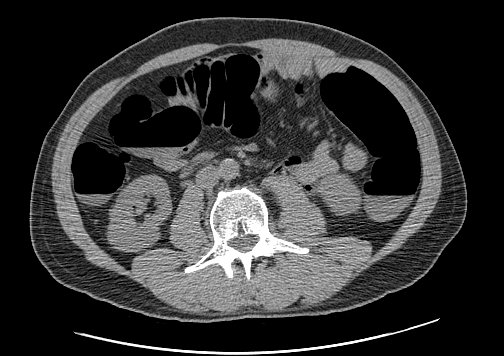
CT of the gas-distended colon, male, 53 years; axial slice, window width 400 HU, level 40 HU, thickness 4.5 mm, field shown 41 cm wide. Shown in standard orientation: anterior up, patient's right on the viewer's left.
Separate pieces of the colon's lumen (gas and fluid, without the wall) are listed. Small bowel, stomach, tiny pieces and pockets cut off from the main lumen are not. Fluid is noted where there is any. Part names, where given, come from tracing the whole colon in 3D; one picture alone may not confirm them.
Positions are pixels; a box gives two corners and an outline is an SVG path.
Position: supine (face up), as the fluid layers on the posterior side.
Height: about 5 cm above the top of the iliac crests. The open lumen of the colon shows in 6 places.
1. Colon, on the patient's right: x1=73 y1=144 x2=123 y2=206; 3.4 cm wide; about 20% fluid, not tagged, about 40 HU, up to 14 mm deep, fluid at x1=75 y1=190 x2=115 y2=206.
2. Colon, on the patient's right: outline M133 97L147 102L144 106H137L136 111L150 110L147 116L136 119L140 125L171 109H185L196 116L199 127L193 137L181 145L178 169H166L154 164L149 157L131 155L115 140V120L123 113L124 102Z; 3.6 cm wide; 25% of it is fluid, untagged (50 HU), up to 21 mm deep, fluid at x1=121 y1=145 x2=182 y2=170.
3. Colon, on the patient's right: x1=195 y1=68 x2=208 y2=93; 1.1 cm wide.
4. Colon, near the midline: x1=208 y1=63 x2=223 y2=124; 1.1 cm wide.
5. Colon, near the midline: x1=225 y1=56 x2=258 y2=135; 2.4 cm wide.
6. Colon, on the patient's left: outline M351 68L371 77L394 98L415 140L417 202L389 221H373L364 212L366 186L379 181L373 177L374 166L387 156L374 155L322 95L327 77L345 75Z; 4.2 cm wide; about 15% fluid, not tagged, about 60 HU, up to 26 mm deep, fluid at x1=364 y1=191 x2=417 y2=222.
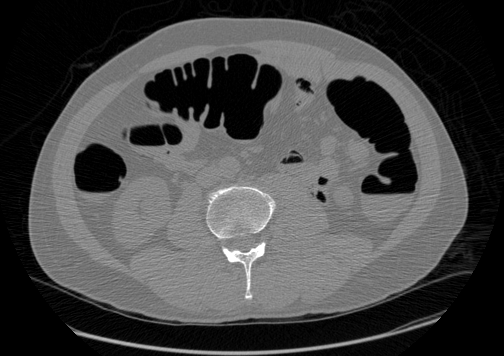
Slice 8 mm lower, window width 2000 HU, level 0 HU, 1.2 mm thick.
4 separate pieces of colon lumen.
1. Colon, on the patient's right: x1=74 y1=144 x2=125 y2=202; 3.7 cm wide; about 15% fluid, untagged (30 HU), up to 11 mm deep, fluid at x1=78 y1=189 x2=113 y2=202.
2. Colon, on the patient's right: outline M166 124L176 127L181 137L177 143H169L164 146L167 148L164 152V158L159 160L150 159L145 154L135 150L134 144L130 140L132 130L147 126H158L164 141L162 145L164 146L168 143L163 130V126Z; 2.4 cm wide; about 30% fluid, untagged (60 HU), up to 14 mm deep, fluid at x1=134 y1=144 x2=167 y2=160.
3. Colon, near the midline: outline M237 54L250 56L256 62L252 90L261 66L273 67L280 76V85L263 105L262 123L252 138L232 137L224 125L223 111L218 125L206 127L208 102L196 120L192 106L187 108L188 116L184 118L175 106L165 111L145 92L147 83L154 82L155 76L165 70H170L175 86V68H180L185 81L187 63L195 77L194 62L202 58L208 61L206 87L210 89L213 59L223 58L227 71L228 58Z; 3.3 cm wide.
4. Colon, on the patient's left: outline M358 77L383 89L397 105L409 134L407 149L416 172V205L384 224L374 223L362 214V184L372 175L382 184L390 185L391 178L382 175L379 167L399 153L378 151L375 142L362 137L342 120L327 95L331 82Z; 4.1 cm wide; 20% of it is fluid, untagged (60 HU), up to 28 mm deep, fluid at x1=361 y1=191 x2=416 y2=224.
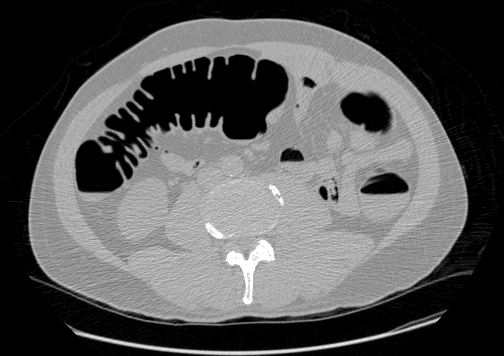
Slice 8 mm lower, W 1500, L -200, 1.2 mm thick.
The open lumen of the colon shows in 3 places.
1. Colon, on the patient's right: outline M235 55L253 60L252 80L262 60L286 75L283 99L265 114L264 132L229 137L224 117L212 126L210 111L202 126L191 113V127L185 129L175 112L176 125L169 121V129L158 122L144 129L149 146L135 137L145 156L135 142L122 145L136 164L122 155L131 169L128 178L114 161L122 181L109 196L80 197L79 148L94 141L103 153L114 151L99 138L117 140L107 132L121 140L126 136L106 120L121 119L124 109L141 121L127 103L144 109L136 91L154 99L141 86L146 77L168 68L173 80V67L180 65L185 74L190 61L194 72L195 60L204 57L210 80L214 59L222 57L228 65Z; 4.0 cm wide; a little fluid, untagged (40 HU), up to 10 mm deep, fluid at x1=79 y1=190 x2=111 y2=201.
2. Colon, on the patient's left: x1=341 y1=93 x2=389 y2=130; 2.3 cm wide.
3. Colon, on the patient's left: x1=360 y1=174 x2=408 y2=221; 3.2 cm wide; about 65% fluid, not tagged, about 60 HU, up to 25 mm deep, fluid at x1=360 y1=191 x2=408 y2=221.